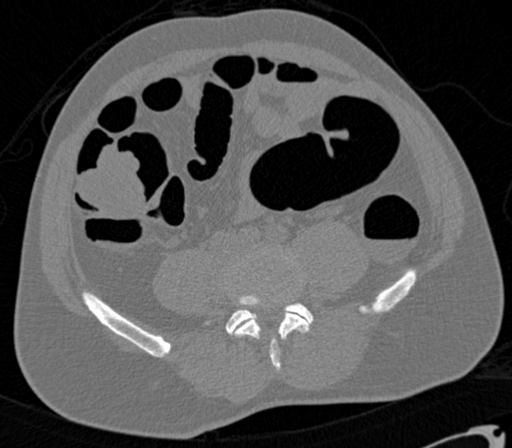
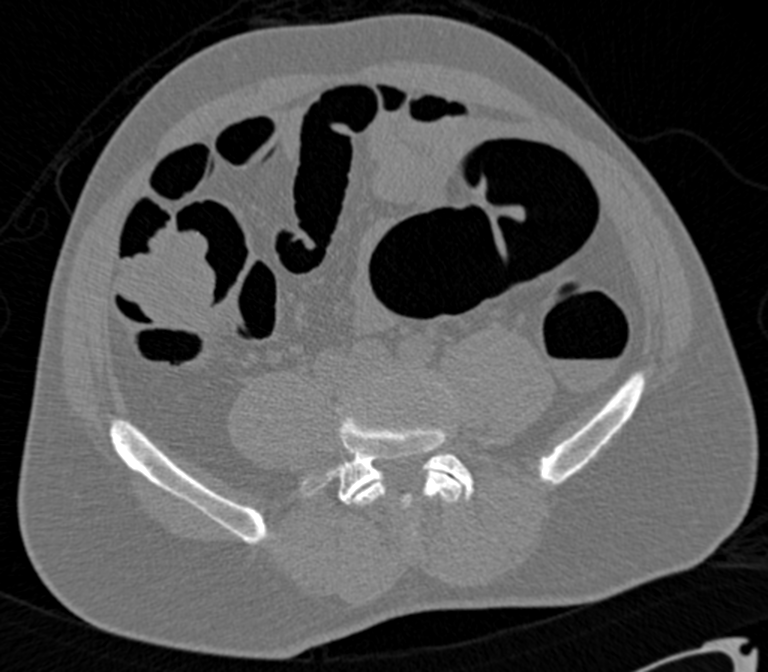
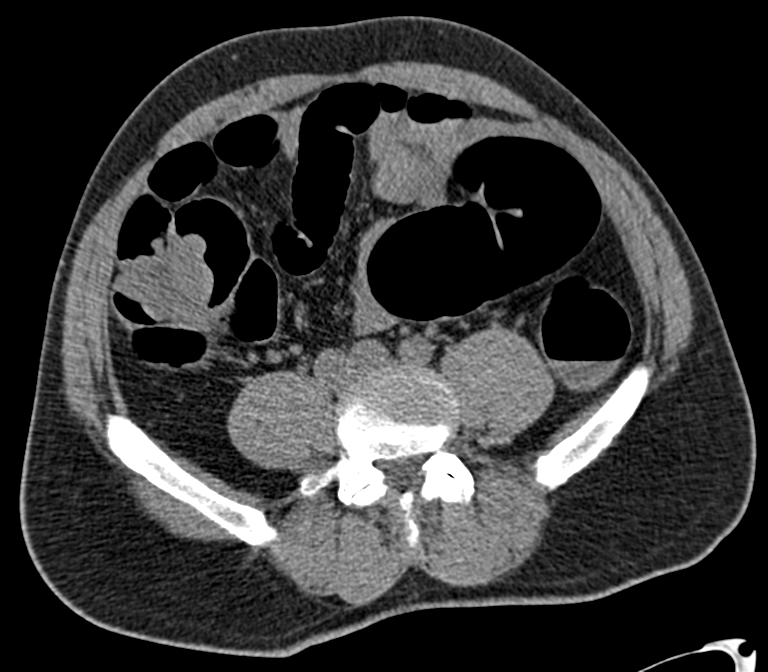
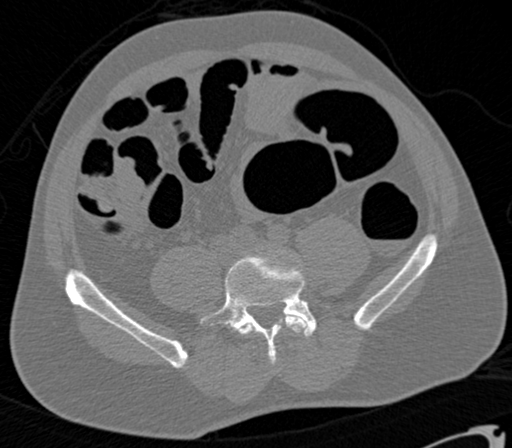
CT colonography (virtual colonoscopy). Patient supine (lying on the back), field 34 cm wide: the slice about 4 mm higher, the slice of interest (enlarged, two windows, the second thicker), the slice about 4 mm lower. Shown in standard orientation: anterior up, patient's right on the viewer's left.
Height: about 1 cm below the top of the iliac crests.
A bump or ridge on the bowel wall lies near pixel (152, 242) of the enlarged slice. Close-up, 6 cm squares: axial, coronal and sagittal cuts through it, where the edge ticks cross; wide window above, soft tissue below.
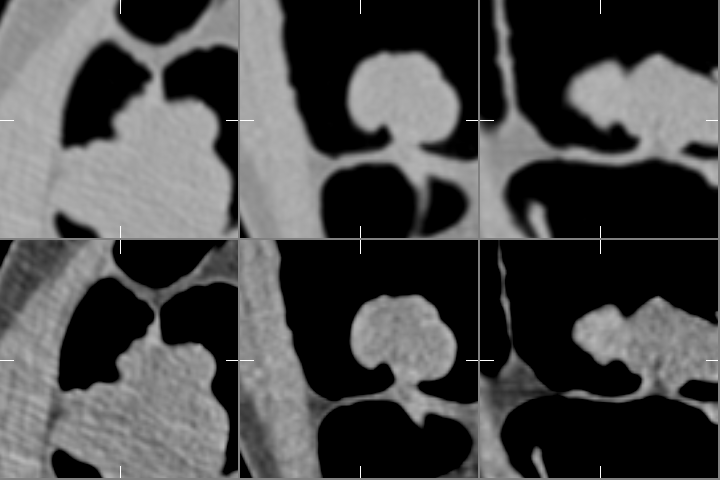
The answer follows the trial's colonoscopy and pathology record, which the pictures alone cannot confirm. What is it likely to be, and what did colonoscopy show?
A mass; the trial's record marks it at this level. Recorded size 50 mm, cecum.
Tissue type on record: tubulovillous adenoma with dysplasia.
The size was measured at colonoscopy. As a mass, this matches C-RADS (2023) C4.